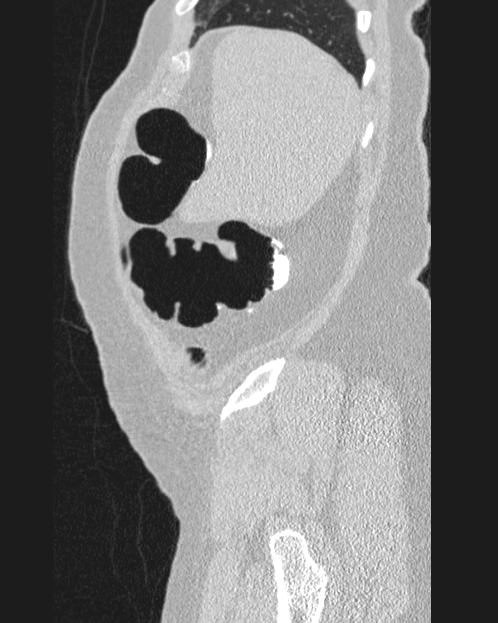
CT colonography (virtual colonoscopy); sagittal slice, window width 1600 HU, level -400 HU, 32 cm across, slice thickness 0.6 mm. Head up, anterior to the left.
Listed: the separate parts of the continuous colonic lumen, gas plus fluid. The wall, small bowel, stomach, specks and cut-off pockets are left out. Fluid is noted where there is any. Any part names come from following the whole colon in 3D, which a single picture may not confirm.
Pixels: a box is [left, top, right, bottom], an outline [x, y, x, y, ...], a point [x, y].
Position: supine (face up), as the fluid layers on the posterior side.
The plane lies 11 cm right of the midline. Colon lumen: 2 pieces.
1. Loop of colon: [119, 109, 205, 224]; 3.7 cm wide; gas-filled; some tagged residue lies along the wall.
2. Loop of colon: outline [230, 221, 245, 223, 264, 238, 282, 245, 280, 252, 288, 263, 286, 282, 281, 286, 268, 284, 259, 300, 248, 299, 239, 309, 216, 301, 216, 315, 201, 325, 187, 326, 179, 321, 179, 300, 173, 303, 168, 319, 159, 316, 145, 301, 145, 291, 132, 279, 130, 241, 134, 234, 143, 228, 162, 233, 170, 257, 177, 252, 175, 239, 182, 238, 193, 242, 195, 252, 200, 251, 203, 243, 213, 244, 223, 258, 236, 262, 236, 242, 219, 237, 219, 228]; 3.6 cm wide; about 5% fluid, tagged (1180 HU), up to 12 mm deep, fluid at [270, 239, 288, 286].